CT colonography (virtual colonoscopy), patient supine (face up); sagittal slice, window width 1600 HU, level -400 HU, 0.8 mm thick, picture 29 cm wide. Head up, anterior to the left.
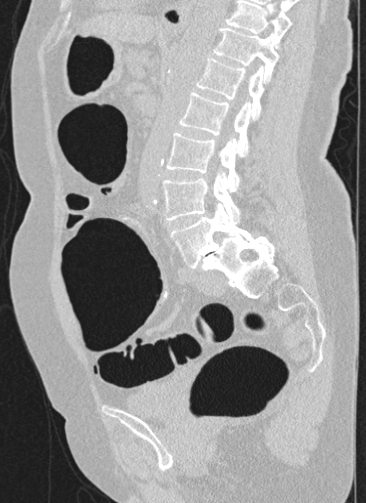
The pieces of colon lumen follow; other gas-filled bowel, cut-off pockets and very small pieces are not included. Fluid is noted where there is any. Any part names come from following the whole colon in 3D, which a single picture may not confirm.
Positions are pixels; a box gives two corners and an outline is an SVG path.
The plane lies 1 cm left of the midline. 6 separate pieces of colon lumen.
1. Colonic loop: x1=58 y1=103 x2=126 y2=183; 5.1 cm wide.
2. Colonic loop: x1=62 y1=218 x2=161 y2=350; 7.2 cm wide.
3. Colonic loop: outline M183 334L192 337L200 351L193 358L185 356L186 361L181 364L177 362L169 345L167 349L173 369L168 373L128 387L107 381L101 376L98 361L104 354L122 351L125 358L127 346H130L128 356L132 361L138 345L137 339L141 340L139 344L142 346L154 345L157 341H167Z; 2.7 cm wide.
4. Colonic loop: x1=190 y1=346 x2=287 y2=416; 5.3 cm wide.
5. Colonic loop: x1=201 y1=303 x2=232 y2=341; 1.9 cm wide.
6. Colonic loop: x1=246 y1=315 x2=262 y2=328; 1.0 cm wide.